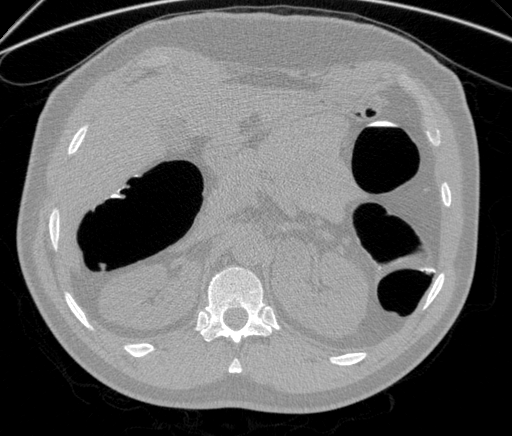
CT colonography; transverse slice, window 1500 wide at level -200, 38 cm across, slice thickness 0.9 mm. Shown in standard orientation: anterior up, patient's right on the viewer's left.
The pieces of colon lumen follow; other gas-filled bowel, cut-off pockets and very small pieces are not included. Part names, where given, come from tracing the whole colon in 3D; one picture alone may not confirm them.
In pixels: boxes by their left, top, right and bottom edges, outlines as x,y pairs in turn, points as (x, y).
Patient prone (lying on the front): fluid settles along the anterior wall.
The slice lies about 14 cm above the iliac crests. Colon lumen: 4 pieces.
Right colic (hepatic) flexure, on the patient's right, at outline (173,161,194,165,201,176,201,201,187,230,148,256,108,270,107,264,99,261,98,270,90,269,78,242,86,214,93,213,107,200,123,200,126,195,121,191,131,187,127,183,130,179,141,178,159,164): 5.2 cm wide, gas, with bright residue at its wall. Transverse colon near the splenic flexure, on the patient's left, at (l=352, t=121, r=418, b=193): 4.6 cm wide, 5% of it is fluid, contrast-tagged, about 590 HU, up to 6 mm deep, fluid at (l=369, t=121, r=395, b=128). Descending colon near the splenic flexure, on the patient's left, at outline (368,203,381,206,385,216,397,217,409,226,419,243,415,248,384,261,374,258,362,244,354,223,355,211): 3.2 cm wide, no fluid. Descending colon, on the patient's left, at (l=378, t=270, r=431, b=315): 3.0 cm wide, no fluid.
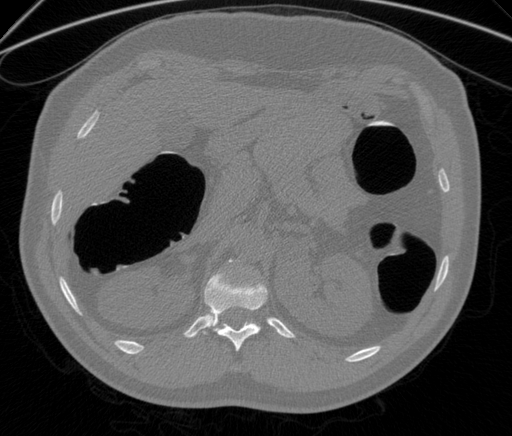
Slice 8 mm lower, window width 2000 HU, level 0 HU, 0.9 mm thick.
The open lumen of the colon shows in 4 places.
Right colic (hepatic) flexure, on the patient's right, at outline (169,154,198,169,204,180,189,231,178,231,179,239,170,238,168,245,146,258,117,263,106,272,96,266,84,269,74,248,75,227,80,217,88,208,111,201,129,204,131,200,120,194,128,193,124,184,134,184,135,173,158,156): 5.1 cm wide, gas, with bright residue at its wall. Transverse colon near the splenic flexure, on the patient's left, at (l=353, t=121, r=415, b=193): 4.4 cm wide, 5% of it is fluid, tagged (590 HU), up to 5 mm deep, fluid at (l=369, t=121, r=392, b=127). Descending colon near the splenic flexure, on the patient's left, at (l=371, t=224, r=394, b=246): 1.4 cm wide, gas only. Descending colon, on the patient's left, at (l=378, t=235, r=435, b=311): 3.5 cm wide, no fluid.
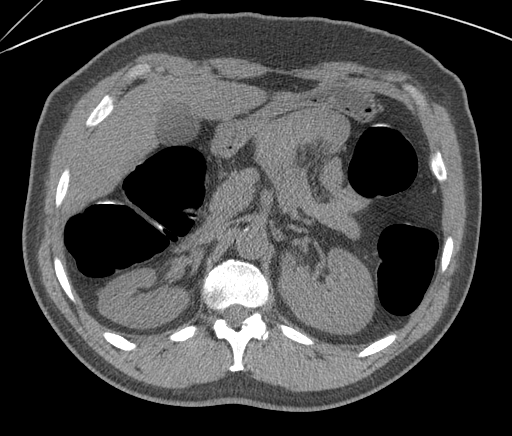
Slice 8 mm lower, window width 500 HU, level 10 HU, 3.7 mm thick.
Colon lumen: 4 pieces.
Right colic (hepatic) flexure, on the patient's right, at (l=66, t=205, r=167, b=275): 4.5 cm wide, gas, with bright residue at its wall. Right colic (hepatic) flexure, on the patient's right, at outline (172,148,190,149,203,162,201,176,189,171,203,188,201,202,172,211,192,221,182,234,134,202,127,194,131,187,124,186,139,166): 4.1 cm wide, gas-filled, no fluid. Transverse colon, on the patient's left, at (l=349, t=128, r=416, b=195): 4.2 cm wide, filled with gas. Descending colon, on the patient's left, at (l=379, t=225, r=436, b=314): 3.6 cm wide, gas only.